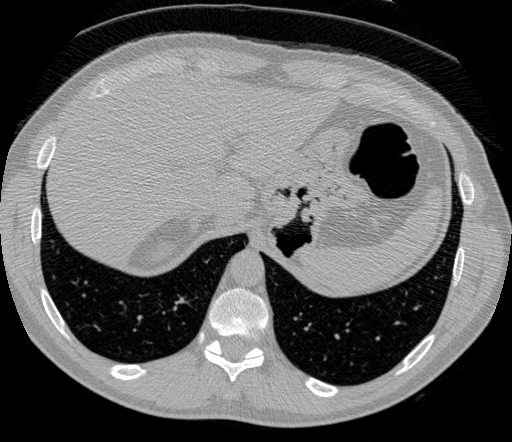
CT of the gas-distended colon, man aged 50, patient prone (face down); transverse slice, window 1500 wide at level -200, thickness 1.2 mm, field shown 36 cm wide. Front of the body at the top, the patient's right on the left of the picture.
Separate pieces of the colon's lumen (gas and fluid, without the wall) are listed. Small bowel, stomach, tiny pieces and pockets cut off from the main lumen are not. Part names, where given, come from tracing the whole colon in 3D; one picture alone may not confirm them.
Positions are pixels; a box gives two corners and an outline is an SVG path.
Level: about 18 cm above the top of the iliac crests. The open lumen of the colon shows in one place.
1. Splenic flexure, on the patient's left: x1=350 y1=123 x2=418 y2=197; 3.2 cm wide; no fluid.
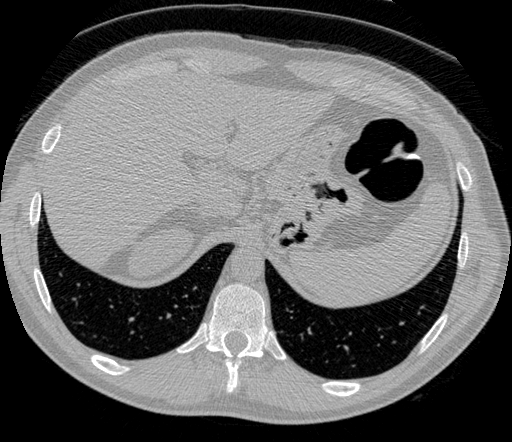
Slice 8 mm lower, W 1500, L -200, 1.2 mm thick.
The open lumen of the colon shows in one place.
1. Splenic flexure, on the patient's left: outline M383 119H394L412 131L416 146L406 151L405 142L400 140L380 162L417 160L422 166L414 190L397 200L379 199L359 180L369 172V167L352 173L345 164L347 153L360 139L364 128Z; 2.7 cm wide; gas, with bright residue at its wall.
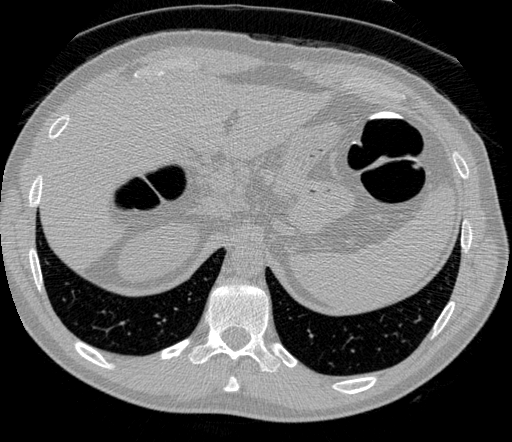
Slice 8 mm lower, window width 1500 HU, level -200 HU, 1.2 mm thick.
4 separate pieces of colon lumen.
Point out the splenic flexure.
On the patient's left, outline M381 112L399 115L403 121L417 130L421 136V150L415 155L408 152L399 156L381 154L365 166L355 169L348 162V153L352 145L360 148L363 146L361 139L369 117Z, 3.0 cm wide, about 10% fluid, contrast-tagged, about 1110 HU, up to 6 mm deep, fluid at x1=369 y1=112 x2=402 y2=120; descending colon running into the splenic flexure, on the patient's left, x1=361 y1=160 x2=424 y2=202, 2.8 cm wide, gas only.
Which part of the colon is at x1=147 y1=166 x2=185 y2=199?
Transverse colon running into the right colic (hepatic) flexure, 2.0 cm wide, gas-filled, no fluid.
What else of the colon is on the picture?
Right colic (hepatic) flexure, on the patient's right, x1=116 y1=178 x2=159 y2=209, 1.9 cm wide, filled with gas.